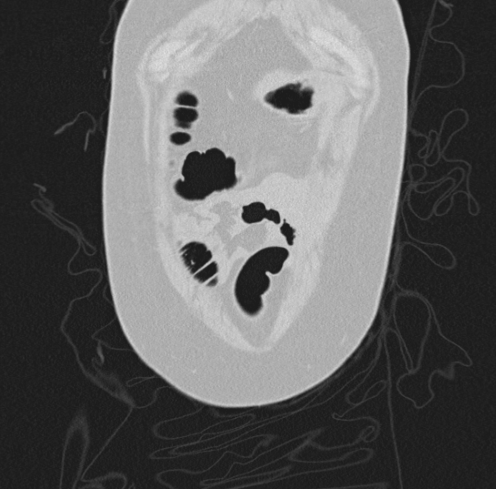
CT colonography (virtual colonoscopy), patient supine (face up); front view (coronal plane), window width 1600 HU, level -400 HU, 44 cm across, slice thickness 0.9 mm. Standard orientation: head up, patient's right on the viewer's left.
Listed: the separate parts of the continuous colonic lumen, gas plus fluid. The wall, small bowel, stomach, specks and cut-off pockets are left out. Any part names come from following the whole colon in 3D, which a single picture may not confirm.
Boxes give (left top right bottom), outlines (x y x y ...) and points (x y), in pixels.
7 separate pieces of colon lumen.
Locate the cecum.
On the patient's right, outline (192 242 202 244 205 247 205 250 210 252 210 258 193 272 192 268 186 263 183 256 183 254 188 249 182 249), 1.9 cm wide, gas only; on the patient's right, outline (212 262 215 264 216 268 215 272 212 275 204 280 195 276 197 273 203 270), 0.9 cm wide, filled with gas.
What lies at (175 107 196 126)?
Hepatic flexure, 1.4 cm wide, filled with gas.
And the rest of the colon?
Transverse colon near the hepatic flexure, on the patient's right, (171 133 189 143), 1.0 cm wide, filled with gas.
Transverse colon, on the patient's right, (176 148 235 198), 3.3 cm wide, filled with gas.
Hepatic flexure, on the patient's right, (178 94 196 106), 1.0 cm wide, gas-filled, no fluid.
Sigmoid colon, near the midline, outline (274 247 285 249 287 255 280 269 276 272 273 273 267 269 264 272 268 279 268 285 259 295 260 306 258 309 249 312 242 307 236 295 239 274 246 262 257 252), 2.6 cm wide, no fluid.